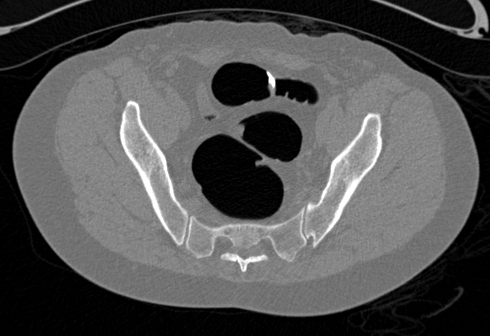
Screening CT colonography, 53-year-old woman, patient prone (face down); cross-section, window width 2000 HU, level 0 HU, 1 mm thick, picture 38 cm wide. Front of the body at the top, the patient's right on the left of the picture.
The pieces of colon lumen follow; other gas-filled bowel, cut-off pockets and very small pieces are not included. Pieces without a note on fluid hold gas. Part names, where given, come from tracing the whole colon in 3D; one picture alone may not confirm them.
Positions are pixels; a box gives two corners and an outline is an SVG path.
Level: about 8 cm below the top of the iliac crests. 4 separate pieces of colon lumen.
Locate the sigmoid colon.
Near the midline, x1=212 y1=63 x2=269 y2=105, 3.2 cm wide, gas-filled; some tagged residue lies along the wall; on the patient's left, x1=241 y1=112 x2=301 y2=160, 3.4 cm wide; on the patient's left, x1=276 y1=80 x2=316 y2=102, 1.4 cm wide, gas, with bright residue at its wall.
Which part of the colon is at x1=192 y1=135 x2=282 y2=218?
Upper rectum or lowest sigmoid colon, 4.6 cm wide.